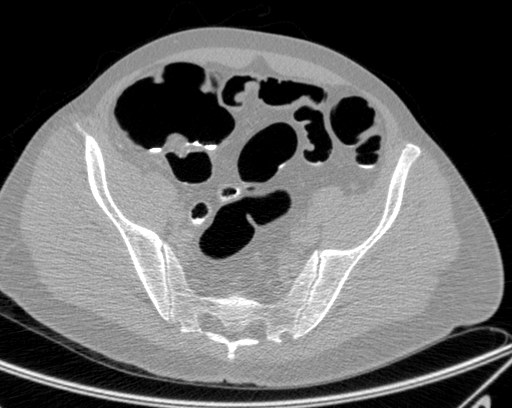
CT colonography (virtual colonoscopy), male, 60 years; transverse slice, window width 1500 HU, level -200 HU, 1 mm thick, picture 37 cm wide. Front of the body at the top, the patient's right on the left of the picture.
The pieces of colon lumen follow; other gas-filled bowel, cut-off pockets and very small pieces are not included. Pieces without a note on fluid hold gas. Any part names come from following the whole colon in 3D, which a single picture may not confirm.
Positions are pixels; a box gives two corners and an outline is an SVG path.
Patient supine (face up): fluid settles along the posterior wall.
Height: about 8 cm below the top of the iliac crests. Colon lumen: 5 pieces.
1. Colonic loop, on the patient's right: outline M175 63L201 68L203 80L198 89L215 95L217 104L233 120V128L214 149L193 145L185 135L174 131L164 138L160 151H150L132 138L115 114L125 90L146 78L155 84L163 83L166 66Z; 4.1 cm wide; about 5% fluid, contrast-tagged, about 640 HU, up to 8 mm deep, fluid at x1=189 y1=139 x2=219 y2=149 and x1=148 y1=146 x2=161 y2=152.
2. Colonic loop, near the midline: outline M276 192L287 195L288 207L262 224L257 223L246 212L244 217L253 232L243 246L222 257L203 251L201 238L222 207L245 198H265Z; 2.7 cm wide.
3. Colonic loop, near the midline: x1=238 y1=123 x2=296 y2=181; 2.7 cm wide.
4. Colonic loop, on the patient's left: x1=331 y1=97 x2=373 y2=143; 2.5 cm wide.
5. Colonic loop, on the patient's left: outline M375 136L379 137L378 148L371 152L376 155L375 160L373 162L368 163L361 162L357 159V157L360 154L357 151V149L365 144L370 138Z; 1.0 cm wide; gas, with bright residue at its wall.